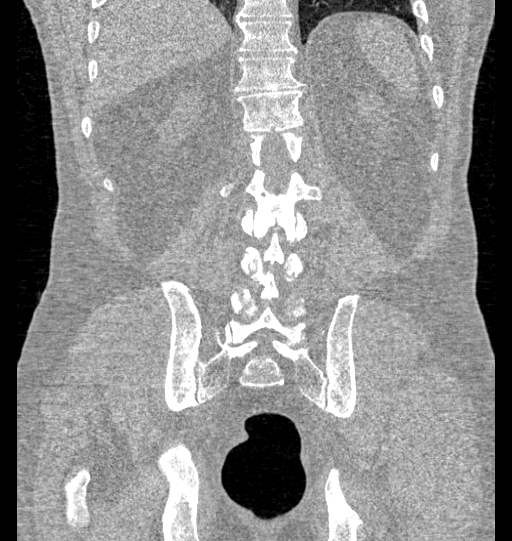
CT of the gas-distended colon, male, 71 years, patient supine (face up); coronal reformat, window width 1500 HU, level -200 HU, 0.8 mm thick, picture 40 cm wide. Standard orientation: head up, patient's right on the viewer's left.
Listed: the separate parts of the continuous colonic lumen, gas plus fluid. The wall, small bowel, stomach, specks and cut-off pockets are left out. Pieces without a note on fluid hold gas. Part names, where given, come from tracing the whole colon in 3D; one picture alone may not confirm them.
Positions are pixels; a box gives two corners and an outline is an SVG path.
Colon lumen: one piece.
Rectum, across the midline, at x1=222 y1=414 x2=305 y2=517: 5.7 cm wide.